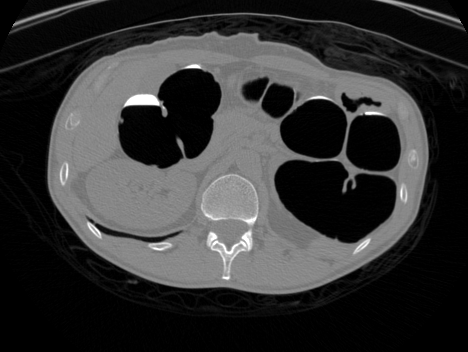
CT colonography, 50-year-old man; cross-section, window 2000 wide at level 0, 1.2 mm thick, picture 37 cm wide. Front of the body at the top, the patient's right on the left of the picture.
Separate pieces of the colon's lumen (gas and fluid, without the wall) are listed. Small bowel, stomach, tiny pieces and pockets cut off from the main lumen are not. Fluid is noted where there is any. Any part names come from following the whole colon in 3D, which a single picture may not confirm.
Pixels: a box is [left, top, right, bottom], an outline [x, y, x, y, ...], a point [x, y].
Patient prone (face down): fluid settles along the front wall.
Level: about 11 cm above the top of the iliac crests. 6 separate pieces of colon lumen.
1. Right colic (hepatic) flexure, on the patient's right: [119, 64, 220, 167]; 4.3 cm wide; 5% of it is fluid, tagged (1350 HU), up to 12 mm deep, fluid at [185, 64, 206, 71] and [124, 94, 158, 108].
2. Transverse colon, near the midline: [244, 78, 267, 99]; 1.2 cm wide.
3. Transverse colon, on the patient's left: [262, 84, 293, 116]; 2.1 cm wide.
4. Transverse colon, on the patient's left: [275, 160, 395, 242]; 4.5 cm wide.
5. Transverse colon, on the patient's left: [280, 95, 346, 157]; 4.3 cm wide; under 5% fluid, tagged bright, near 790 HU, up to 4 mm deep, fluid at [310, 95, 327, 99].
6. Descending colon, on the patient's left: [347, 111, 399, 170]; 4.0 cm wide; 5% of it is fluid, tagged bright, near 650 HU, up to 5 mm deep, fluid at [364, 111, 384, 116].